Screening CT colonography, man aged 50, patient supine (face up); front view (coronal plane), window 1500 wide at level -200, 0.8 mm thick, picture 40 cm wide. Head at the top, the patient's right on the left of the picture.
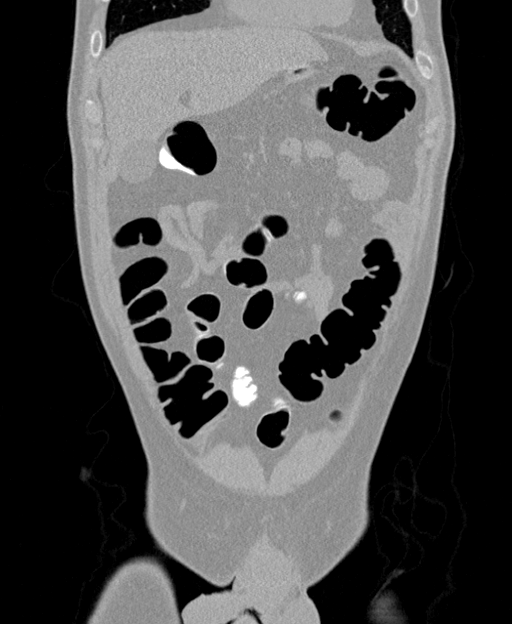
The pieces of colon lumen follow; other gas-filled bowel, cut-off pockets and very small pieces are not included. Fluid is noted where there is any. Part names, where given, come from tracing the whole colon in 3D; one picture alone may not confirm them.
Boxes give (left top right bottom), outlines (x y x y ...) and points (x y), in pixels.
Colon lumen: 7 pieces.
1. Right colic (hepatic) flexure, on the patient's right: outline (186 121 199 125 214 149 215 163 208 172 199 174 183 167 174 168 164 165 173 164 173 161 159 158 159 155 163 155 165 152 175 158 167 139 177 133 174 128 178 124); 3.1 cm wide; fluid fills about 10%, tagged (840 HU), fluid at (159 154 194 171).
2. Cecum, on the patient's right: outline (199 365 210 370 211 376 206 381 213 384 202 393 201 399 206 400 220 390 224 392 227 402 189 437 185 437 179 430 183 421 171 423 165 414 164 408 173 399 168 397 161 401 159 388 176 384 191 367); 2.4 cm wide.
3. Transverse colon, near the midline: (243 232 263 254); 1.5 cm wide.
4. Transverse colon, near the midline: (264 216 286 236); 1.4 cm wide.
5. Sigmoid colon, on the patient's left: outline (373 240 387 242 399 272 395 291 388 296 389 305 380 305 384 315 379 326 371 330 374 341 367 348 361 347 359 357 345 362 335 377 328 376 323 368 320 376 311 372 310 377 322 386 319 395 310 400 297 399 281 382 279 365 296 341 310 344 310 338 318 335 327 345 321 326 334 310 354 315 342 299 353 281 376 278 370 273 378 271 380 265 366 266 362 260 367 254 365 248); 3.0 cm wide.
6. Left colic (splenic) flexure running into the transverse colon, on the patient's left: outline (346 75 355 76 360 81 359 90 363 86 366 88 363 103 368 102 371 92 380 100 390 94 379 92 376 89 378 82 400 81 413 91 413 106 410 110 405 107 403 117 376 139 363 138 361 130 356 134 350 133 349 121 345 122 344 129 335 129 327 121 329 107 318 107 318 93 328 87 331 92 334 82); 2.8 cm wide.
7. Left colic (splenic) flexure, on the patient's left: (379 69 395 77); 0.6 cm wide.